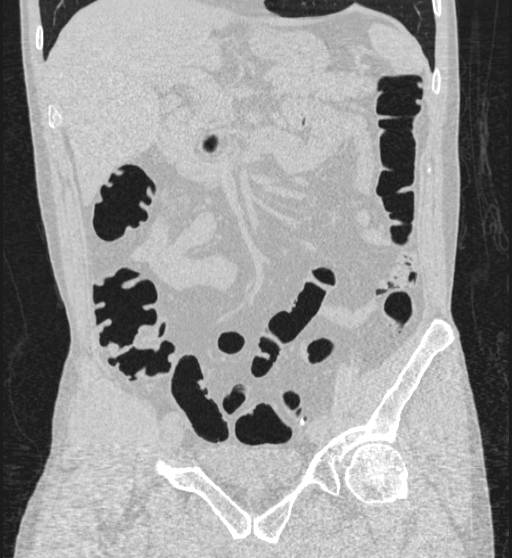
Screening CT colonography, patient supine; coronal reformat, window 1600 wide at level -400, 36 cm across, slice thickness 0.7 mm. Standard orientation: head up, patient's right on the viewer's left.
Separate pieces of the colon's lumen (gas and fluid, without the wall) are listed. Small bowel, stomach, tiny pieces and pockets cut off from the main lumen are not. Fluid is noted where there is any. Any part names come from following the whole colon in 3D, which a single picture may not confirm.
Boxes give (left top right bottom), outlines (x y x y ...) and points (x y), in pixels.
The open lumen of the colon shows in 7 places.
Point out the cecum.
On the patient's right, outline (121 269 138 273 121 282 120 287 123 289 130 289 141 281 151 282 156 298 154 302 142 304 141 308 144 311 154 310 155 320 153 324 139 325 131 343 121 346 109 339 102 345 100 334 112 324 112 320 108 317 97 324 95 311 102 309 106 303 102 300 94 301 94 286 103 286 106 279 114 277), 2.5 cm wide; on the patient's right, outline (165 340 173 346 173 351 166 356 166 360 170 363 167 371 157 371 149 375 146 373 146 367 143 366 135 372 133 375 134 378 130 379 132 376 125 374 120 369 119 361 116 361 114 365 109 362 109 359 115 360 118 356 128 352 133 347 139 351 152 350 156 353), 1.5 cm wide.
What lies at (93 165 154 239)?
Ascending colon, 2.6 cm wide.
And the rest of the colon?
Sigmoid colon, near the midline, (236 404 291 444), 2.2 cm wide.
Sigmoid colon, on the patient's left, (284 392 299 408), 0.9 cm wide.
Descending colon running into the splenic flexure, on the patient's left, (377 75 421 243), 2.4 cm wide.
Sigmoid-descending junction, on the patient's left, (385 293 410 322), 1.8 cm wide.